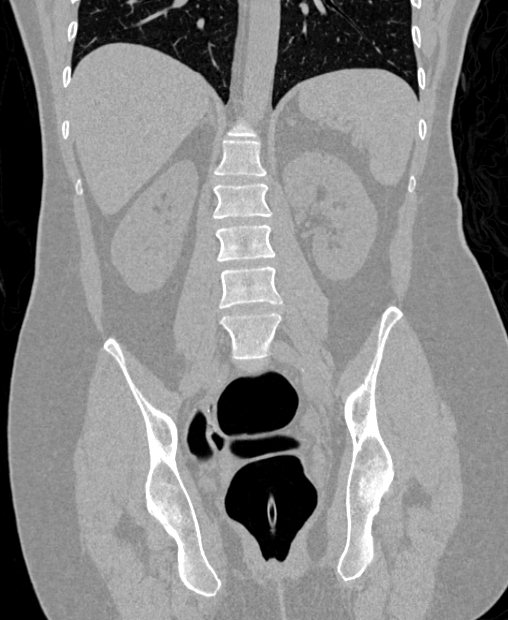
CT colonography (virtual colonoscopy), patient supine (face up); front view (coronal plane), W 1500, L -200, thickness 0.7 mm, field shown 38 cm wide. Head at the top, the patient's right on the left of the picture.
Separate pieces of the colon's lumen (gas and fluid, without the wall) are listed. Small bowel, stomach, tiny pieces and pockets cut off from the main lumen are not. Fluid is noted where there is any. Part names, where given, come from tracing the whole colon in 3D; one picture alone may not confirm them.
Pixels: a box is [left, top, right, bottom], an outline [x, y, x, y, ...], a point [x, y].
The open lumen of the colon shows in 3 places.
Sigmoid colon near the rectum, near the midline, at [218, 372, 297, 435]: 4.1 cm wide. Rectum at outline [276, 456, 297, 458, 316, 492, 315, 506, 296, 531, 282, 560, 274, 556, 266, 559, 256, 537, 227, 513, 225, 504, 232, 479, 240, 469] (without the non-lumen island at outline [270, 492, 274, 496, 277, 507, 277, 522, 276, 531, 274, 535, 270, 534, 270, 528, 266, 516, 266, 502, 268, 494]): 3.1 cm wide. Rectum near the sigmoid colon, near the midline, at outline [274, 437, 292, 439, 297, 445, 286, 448, 285, 450, 267, 452, 250, 457, 240, 456, 232, 451, 231, 446, 236, 441, 253, 441]: 1.2 cm wide.